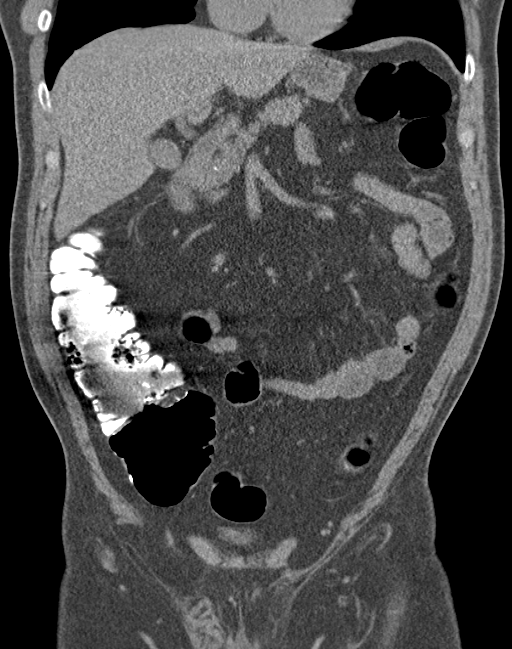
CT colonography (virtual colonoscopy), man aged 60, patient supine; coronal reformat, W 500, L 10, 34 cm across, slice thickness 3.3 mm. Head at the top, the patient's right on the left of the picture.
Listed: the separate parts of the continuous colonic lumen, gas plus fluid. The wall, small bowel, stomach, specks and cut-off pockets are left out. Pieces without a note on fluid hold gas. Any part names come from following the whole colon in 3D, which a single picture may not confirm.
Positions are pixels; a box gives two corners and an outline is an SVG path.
The open lumen of the colon shows in 5 places.
1. Loop of colon, on the patient's right: outline M78 236L92 242L83 254L93 265L82 269L115 289L105 306L124 307L133 316L122 334H137L134 341L148 345L140 356H158L183 376L145 412L168 410L190 391L211 405L206 418L213 422V435L200 449L212 451L176 502L149 500L126 458L111 445L113 436L141 414L115 433H104L96 397L79 383L81 368L68 362L64 331L53 320L60 294L52 288L51 263L57 249L83 250L73 242Z; 5.0 cm wide; 60% of it is fluid, tagged (590 HU), fluid at x1=51 y1=236 x2=183 y2=433.
2. Loop of colon, near the midline: x1=212 y1=479 x2=264 y2=519; 2.0 cm wide.
3. Loop of colon, on the patient's left: x1=351 y1=452 x2=365 y2=461; 0.6 cm wide.
4. Loop of colon, on the patient's left: x1=358 y1=64 x2=449 y2=118; 3.0 cm wide.
5. Loop of colon, on the patient's left: x1=400 y1=117 x2=443 y2=167; 2.3 cm wide.